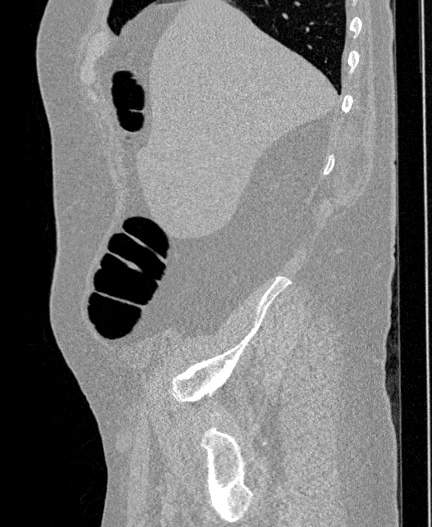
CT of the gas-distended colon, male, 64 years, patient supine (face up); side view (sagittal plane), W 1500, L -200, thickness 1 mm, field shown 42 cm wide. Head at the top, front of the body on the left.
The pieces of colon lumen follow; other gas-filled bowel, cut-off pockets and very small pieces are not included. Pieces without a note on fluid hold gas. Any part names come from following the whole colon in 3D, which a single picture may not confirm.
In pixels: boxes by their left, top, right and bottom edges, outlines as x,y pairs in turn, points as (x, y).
The plane lies 11 cm right of the midline. The open lumen of the colon shows in 4 places.
Loop of colon at (l=88, t=293, r=140, b=338): 3.6 cm wide. Loop of colon at outline (114,234,125,234,147,248,165,267,159,279,153,279,157,286,144,304,98,291,95,287,95,275,102,268,101,261,107,253,130,269,143,272,133,261,109,250,109,242): 3.3 cm wide. Loop of colon at (l=112, t=71, r=143, b=131): 2.7 cm wide. Loop of colon at outline (133,217,142,217,151,220,161,229,165,235,168,246,165,251,165,257,125,230,123,227,125,220): 2.2 cm wide.